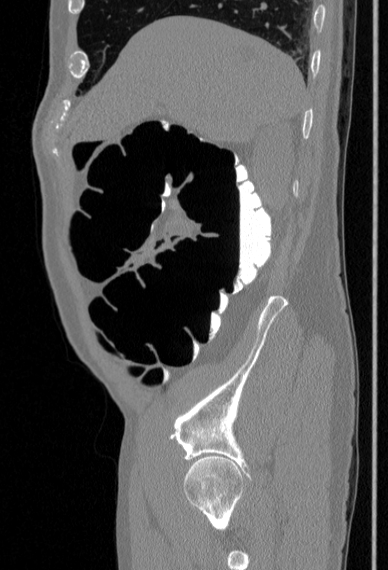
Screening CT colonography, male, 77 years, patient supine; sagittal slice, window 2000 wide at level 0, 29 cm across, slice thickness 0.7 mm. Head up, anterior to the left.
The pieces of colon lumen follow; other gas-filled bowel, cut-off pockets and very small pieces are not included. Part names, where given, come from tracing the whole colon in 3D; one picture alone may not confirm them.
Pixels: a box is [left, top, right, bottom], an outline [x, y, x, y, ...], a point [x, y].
The plane lies 8 cm right of the midline. The open lumen of the colon shows in 4 places.
Stretch from the transverse colon to the upper cecum or lowest ascending colon at outline [153, 121, 165, 131, 176, 125, 200, 142, 235, 153, 270, 218, 269, 257, 237, 292, 218, 289, 227, 304, 210, 341, 200, 342, 182, 326, 198, 352, 181, 365, 162, 362, 149, 342, 144, 345, 155, 362, 126, 358, 92, 320, 89, 306, 101, 297, 117, 311, 103, 293, 109, 282, 133, 272, 144, 289, 137, 270, 146, 264, 161, 269, 159, 253, 175, 252, 186, 238, 219, 237, 201, 231, 203, 224, 187, 215, 178, 198, 194, 173, 190, 170, 177, 186, 166, 173, 170, 192, 151, 222, 152, 232, 139, 247, 123, 247, 128, 257, 103, 280, 80, 272, 70, 238, 77, 211, 92, 218, 80, 205, 83, 192, 104, 192, 88, 182, 94, 159, 112, 144, 125, 156, 122, 139]: 5.0 cm wide, 10% of it is fluid, contrast-tagged, about 1130 HU, up to 31 mm deep, fluid at [230, 153, 271, 293], [159, 182, 170, 208], [208, 293, 227, 339] and [191, 340, 198, 359]. Cecum at [98, 334, 115, 352]: 0.4 cm wide, no fluid. Cecum at [130, 367, 143, 375]: 0.7 cm wide, filled with gas. Cecum at [142, 369, 168, 384]: 1.1 cm wide, about 15% fluid, tagged (760 HU), up to 5 mm deep, fluid at [162, 370, 168, 380].